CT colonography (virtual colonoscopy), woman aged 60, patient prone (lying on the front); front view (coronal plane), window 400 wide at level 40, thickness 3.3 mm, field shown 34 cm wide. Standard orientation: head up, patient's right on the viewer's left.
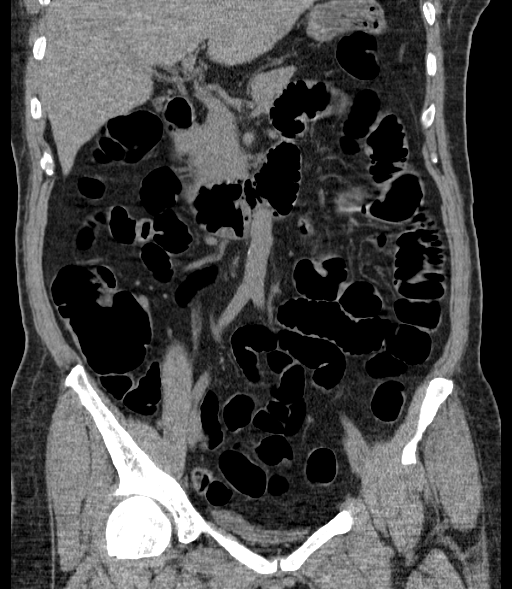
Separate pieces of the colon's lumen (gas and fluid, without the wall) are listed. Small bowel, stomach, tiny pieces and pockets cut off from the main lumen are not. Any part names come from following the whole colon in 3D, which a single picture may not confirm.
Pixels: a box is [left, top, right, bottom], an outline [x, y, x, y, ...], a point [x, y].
The open lumen of the colon shows in 9 places.
1. Cecum, on the patient's right: outline [68, 267, 84, 272, 79, 282, 88, 288, 85, 297, 91, 295, 92, 304, 112, 310, 116, 296, 127, 293, 144, 314, 149, 336, 141, 344, 144, 351, 141, 359, 132, 368, 100, 372, 90, 363, 71, 323, 72, 317, 60, 310, 69, 302, 57, 303, 54, 297, 54, 283]; 4.0 cm wide; gas-filled, no fluid.
2. Ascending colon near the right colic (hepatic) flexure, on the patient's right: [81, 181, 100, 195]; 0.9 cm wide; filled with gas.
3. Right colic (hepatic) flexure, on the patient's right: [101, 140, 120, 158]; 0.8 cm wide; gas only.
4. Right colic (hepatic) flexure, on the patient's right: [110, 112, 160, 146]; 2.0 cm wide; gas only.
5. Sigmoid colon, near the midline: outline [227, 453, 240, 455, 262, 473, 264, 477, 264, 487, 260, 494, 253, 495, 243, 492, 230, 480, 222, 465, 222, 458]; 1.8 cm wide; no fluid.
6. Sigmoid colon, on the patient's left: [311, 449, 334, 480]; 1.4 cm wide; gas only.
7. Left colic (splenic) flexure, on the patient's left: [338, 34, 376, 77]; 1.7 cm wide; gas only.
8. Transverse colon near the left colic (splenic) flexure, on the patient's left: outline [363, 96, 370, 96, 374, 100, 375, 104, 374, 109, 371, 112, 372, 116, 368, 120, 368, 122, 363, 125, 363, 130, 360, 135, 350, 134, 346, 130, 347, 125, 353, 121, 353, 117, 359, 105, 359, 99]; 1.0 cm wide; filled with gas.
9. Sigmoid-descending junction, on the patient's left: [373, 388, 400, 418]; 1.7 cm wide; gas only.